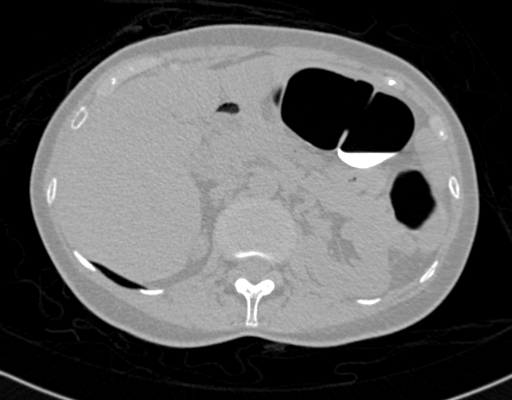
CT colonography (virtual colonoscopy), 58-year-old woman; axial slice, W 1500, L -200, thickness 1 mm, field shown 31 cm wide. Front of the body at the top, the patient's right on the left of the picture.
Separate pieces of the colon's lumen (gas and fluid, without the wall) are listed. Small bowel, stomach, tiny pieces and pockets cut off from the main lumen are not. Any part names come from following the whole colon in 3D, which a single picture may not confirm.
Pixels: a box is [left, top, right, bottom], an outline [x, y, x, y, ...], a point [x, y].
Patient supine (face up): fluid settles along the posterior wall.
The slice lies about 10 cm above the top of the iliac crests. 2 separate pieces of colon lumen.
1. Colon, on the patient's left: [282, 69, 413, 168]; 4.3 cm wide; about 10% fluid, tagged bright, near 1120 HU, up to 12 mm deep, fluid at [339, 149, 396, 168].
2. Colon, on the patient's left: [391, 171, 433, 227]; 2.4 cm wide; gas only.
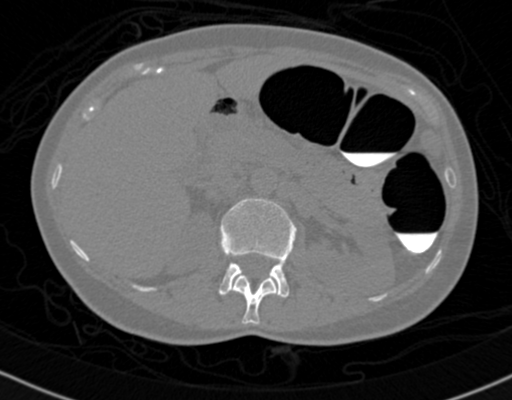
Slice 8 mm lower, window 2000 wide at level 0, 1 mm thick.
The open lumen of the colon shows in 3 places.
1. Colon, on the patient's left: [260, 66, 352, 144]; 4.1 cm wide; filled with gas.
2. Colon, on the patient's left: [341, 95, 414, 166]; 3.4 cm wide; fluid fills about 15%, contrast-tagged, about 1150 HU, up to 10 mm deep, fluid at [343, 150, 394, 166].
3. Colon, on the patient's left: [383, 153, 444, 253]; 3.1 cm wide; about 15% fluid, tagged (1370 HU), up to 15 mm deep, fluid at [396, 230, 436, 253].
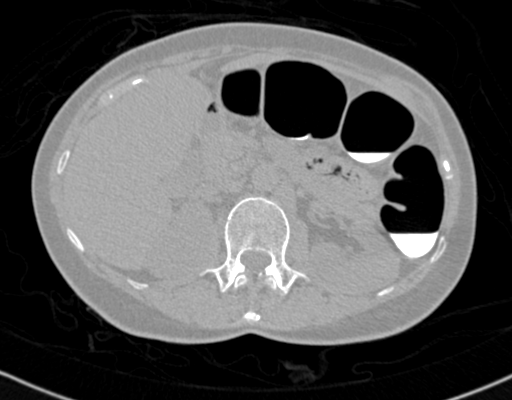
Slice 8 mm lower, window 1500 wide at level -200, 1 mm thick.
The open lumen of the colon shows in 4 places.
1. Colon, near the midline: [222, 70, 259, 114]; 2.3 cm wide; filled with gas.
2. Colon, on the patient's left: [264, 62, 345, 137]; 4.3 cm wide; gas-filled; some tagged residue lies along the wall.
3. Colon, on the patient's left: [341, 92, 413, 161]; 3.7 cm wide; fluid fills about 10%, tagged bright, near 1180 HU, up to 7 mm deep, fluid at [348, 151, 389, 161].
4. Colon, on the patient's left: [381, 146, 443, 257]; 2.7 cm wide; 20% of it is fluid, tagged (1460 HU), up to 17 mm deep, fluid at [390, 230, 436, 257].